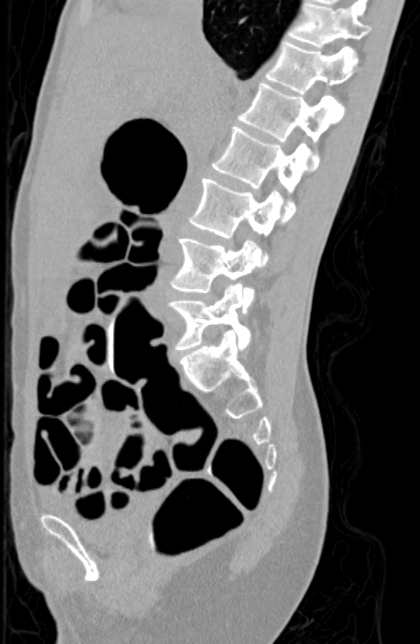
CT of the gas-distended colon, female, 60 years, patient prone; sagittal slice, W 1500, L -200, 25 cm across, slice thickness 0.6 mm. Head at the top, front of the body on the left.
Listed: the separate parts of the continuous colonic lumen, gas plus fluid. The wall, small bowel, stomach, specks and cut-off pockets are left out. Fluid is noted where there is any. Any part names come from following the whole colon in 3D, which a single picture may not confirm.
Positions are pixels; a box gives two corners and an outline is an SVG path.
The plane lies 2 cm right of the midline. The open lumen of the colon shows in 4 places.
1. Transverse colon near the hepatic flexure: x1=101 y1=119 x2=186 y2=213; 4.9 cm wide.
2. Sigmoid colon: outline M132 299H137L162 326L161 335L148 344L153 348L165 346L166 360L177 373L180 389L193 396L214 423V441L200 469H179L173 450L179 443L186 447L194 445L204 428L185 427L171 434L161 431L144 407L142 388L148 378L140 377L133 384L116 374L109 364L110 356L115 359V331L109 330L110 323Z; 2.6 cm wide; under 5% fluid, tagged bright, near 550 HU, up to 4 mm deep, fluid at x1=109 y1=321 x2=115 y2=330.
3. Rectum: x1=153 y1=478 x2=242 y2=554; 3.6 cm wide.
4. Sigmoid colon: outline M225 440H238L243 443L261 468L262 481L259 496L252 509L246 508L226 483L213 472V460Z; 2.4 cm wide.